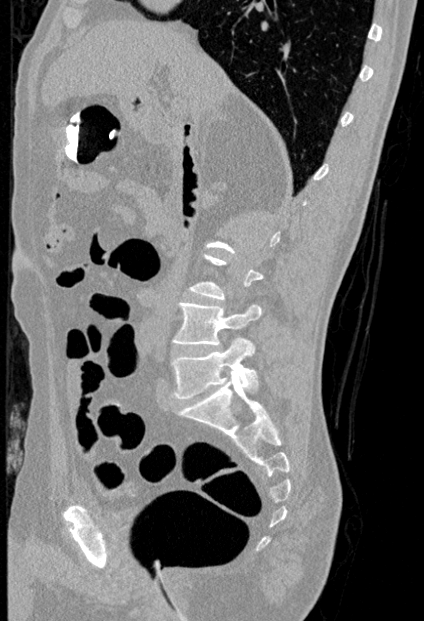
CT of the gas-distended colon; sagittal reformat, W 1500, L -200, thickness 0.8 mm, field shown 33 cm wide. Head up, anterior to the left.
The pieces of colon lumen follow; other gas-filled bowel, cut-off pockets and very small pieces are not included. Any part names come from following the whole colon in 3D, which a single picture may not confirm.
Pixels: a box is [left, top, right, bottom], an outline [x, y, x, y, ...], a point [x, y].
The fluid lies against the anterior wall of the bowel, so the patient is prone (face down).
The plane lies 3 cm right of the midline. Colon lumen: 7 pieces.
1. Transverse colon: [65, 106, 119, 163]; 3.2 cm wide; 25% of it is fluid, tagged (1630 HU), up to 14 mm deep, fluid at [65, 113, 82, 161].
2. Sigmoid colon: [95, 463, 123, 488]; 1.7 cm wide; gas only.
3. Sigmoid colon: outline [109, 406, 116, 407, 122, 415, 132, 413, 141, 419, 144, 425, 143, 435, 135, 447, 123, 448, 121, 446, 123, 444, 122, 439, 118, 433, 107, 436, 101, 429, 98, 423, 99, 416, 102, 408]; 2.1 cm wide; gas only.
4. Rectum: [131, 491, 248, 574]; 5.8 cm wide; filled with gas.
5. Sigmoid colon: [140, 445, 175, 482]; 2.1 cm wide; filled with gas.
6. Upper rectum or lowest sigmoid colon: outline [196, 443, 205, 443, 219, 450, 228, 457, 229, 462, 233, 462, 235, 465, 219, 468, 204, 479, 200, 477, 190, 481, 184, 474, 183, 460, 185, 458, 183, 456, 188, 447]; 2.6 cm wide; gas only.
7. Upper rectum or lowest sigmoid colon: outline [237, 471, 241, 471, 246, 475, 259, 498, 260, 508, 255, 514, 245, 515, 233, 510, 202, 489, 205, 484, 214, 479]; 2.7 cm wide; no fluid.